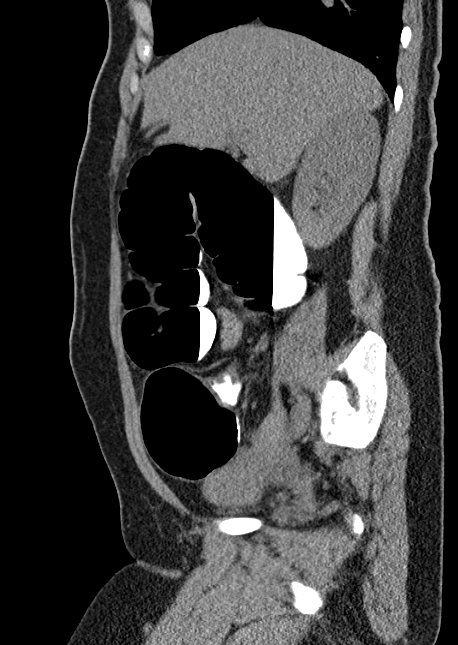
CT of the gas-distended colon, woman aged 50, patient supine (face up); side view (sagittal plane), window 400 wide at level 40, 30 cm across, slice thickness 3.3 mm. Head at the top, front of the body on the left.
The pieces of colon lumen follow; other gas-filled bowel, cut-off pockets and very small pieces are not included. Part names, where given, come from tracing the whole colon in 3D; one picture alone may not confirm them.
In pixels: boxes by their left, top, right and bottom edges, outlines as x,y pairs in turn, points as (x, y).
The plane lies 6 cm right of the midline. Colon lumen: 3 pieces.
Stretch from the transverse colon to the ascending colon at outline (170,147,224,155,277,199,305,253,306,268,299,274,304,290,296,302,276,308,238,293,240,279,223,280,214,262,222,255,211,255,202,242,203,221,189,188,193,230,181,236,194,239,200,253,195,268,208,289,201,306,214,319,214,335,199,358,145,368,127,350,125,319,148,309,155,321,148,334,158,338,167,331,164,315,174,306,160,299,164,282,140,272,131,260,137,250,126,245,120,231,121,199,134,190,129,179,137,163): 5.2 cm wide, about 15% fluid, tagged (620 HU), up to 25 mm deep, fluid at (l=270, t=197, r=306, b=308) and outline (196,267,195,268,200,271,207,283,208,289,206,300,201,306,211,313,215,323,214,335,210,346,199,358,199,312,196,308,185,308,183,305,187,303,195,304,197,302,199,293,198,275,201,273,198,270,197,272,196,269,186,270). Transverse colon at (l=126, t=285, r=143, b=305): 1.1 cm wide, no fluid. Cecum at (l=142, t=369, r=236, b=477): 5.4 cm wide, gas, with bright residue at its wall.